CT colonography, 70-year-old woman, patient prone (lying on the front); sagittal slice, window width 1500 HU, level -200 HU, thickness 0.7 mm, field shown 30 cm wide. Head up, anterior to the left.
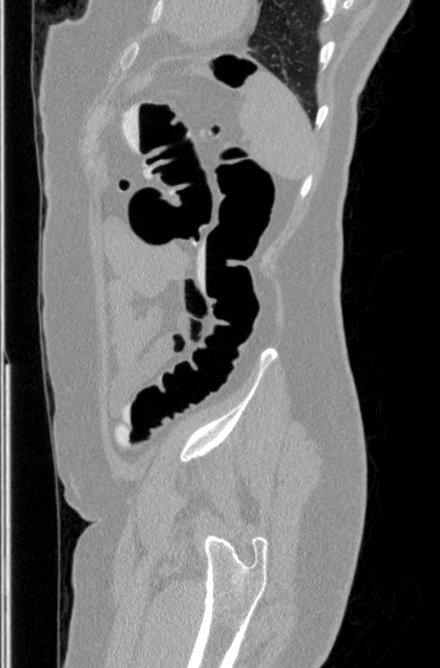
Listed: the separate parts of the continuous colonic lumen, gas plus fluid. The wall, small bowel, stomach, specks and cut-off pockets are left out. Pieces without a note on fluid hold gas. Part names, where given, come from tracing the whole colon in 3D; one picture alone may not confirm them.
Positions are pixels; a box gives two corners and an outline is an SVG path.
The plane lies 10 cm left of the midline. The open lumen of the colon shows in 3 places.
| Part | Place | Width | Content |
| --- | --- | --- | --- |
| descending colon near the sigmoid colon | outline M243 160L266 172L273 186L268 221L251 254L227 258L224 265L247 269L258 306L251 330L214 391L172 417L164 415L145 438L121 444L115 432L122 409L144 389L154 386L165 393L164 375H173L176 365L187 362L197 371L194 352L207 348L216 326L231 324L216 317L218 300L200 285L198 254L220 223L226 197L216 170Z | 3.3 cm | 5% of it is fluid, contrast-tagged, about 270 HU, up to 11 mm deep, fluid at x1=198 y1=242 x2=206 y2=289 and x1=115 y1=405 x2=131 y2=445 |
| splenic flexure running into the transverse colon | outline M135 104L166 106L173 114L169 124L181 123L185 129L182 139L191 144L211 202L209 220L198 225L197 240L191 235L148 242L131 226L129 206L137 192L149 187L159 193L161 201L179 208L183 203L177 191L192 184H169L161 177V171L153 172L171 163L174 157L147 163L171 144L146 152H135L129 145L121 130L122 113Z | 2.9 cm | 10% of it is fluid, contrast-tagged, about 280 HU, up to 14 mm deep, fluid at x1=121 y1=104 x2=141 y2=152 |
| descending colon | x1=222 y1=148 x2=245 y2=158 | 0.6 cm | gas |